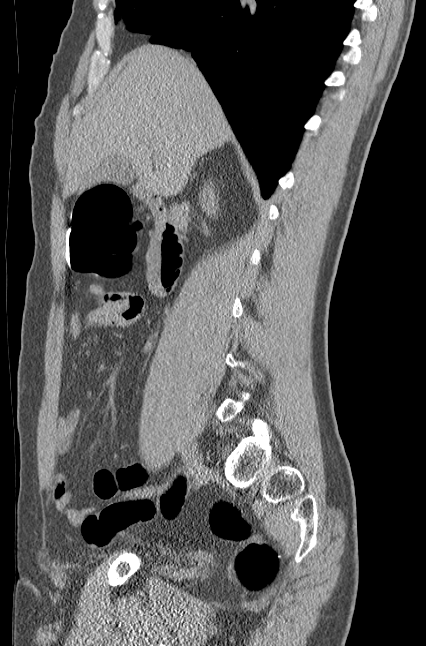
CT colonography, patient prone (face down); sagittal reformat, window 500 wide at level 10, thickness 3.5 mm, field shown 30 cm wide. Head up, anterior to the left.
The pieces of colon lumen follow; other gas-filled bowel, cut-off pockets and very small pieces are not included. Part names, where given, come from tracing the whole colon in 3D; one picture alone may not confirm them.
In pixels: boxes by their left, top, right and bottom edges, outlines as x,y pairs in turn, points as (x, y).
The plane lies 4 cm right of the midline. 3 separate pieces of colon lumen.
1. Colonic loop: (l=66, t=186, r=135, b=275); 3.7 cm wide; a little fluid, contrast-tagged, about 740 HU, up to 6 mm deep, fluid at (l=66, t=228, r=73, b=261).
2. Colonic loop: (l=211, t=505, r=247, b=538); 1.9 cm wide; no fluid.
3. Rectum: (l=237, t=544, r=275, b=586); 2.4 cm wide; gas only.